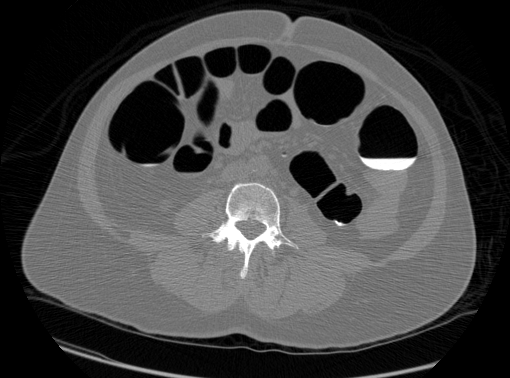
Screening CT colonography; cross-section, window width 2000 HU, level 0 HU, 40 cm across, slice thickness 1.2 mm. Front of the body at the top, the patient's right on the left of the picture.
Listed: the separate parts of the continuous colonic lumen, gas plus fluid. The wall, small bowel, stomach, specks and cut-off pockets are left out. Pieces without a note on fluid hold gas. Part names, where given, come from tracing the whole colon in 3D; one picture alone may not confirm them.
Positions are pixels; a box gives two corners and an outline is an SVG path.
Patient supine: fluid settles along the back wall.
The slice lies about 2 cm above the iliac crests. 5 separate pieces of colon lumen.
| Part | Side | Place | Width | Content |
| --- | --- | --- | --- | --- |
| loop of colon | on the patient's right | x1=109 y1=81 x2=183 y2=166 | 5.0 cm | gas |
| loop of colon | on the patient's left | outline M303 152L317 153L335 179L314 197L295 179L290 171L292 160Z | 2.6 cm | gas |
| loop of colon | on the patient's left | x1=294 y1=61 x2=363 y2=124 | 4.6 cm | gas |
| loop of colon | on the patient's left | outline M340 184L344 186V193L346 196L355 194L359 198L361 206L359 212L344 225H338L332 219L325 216L317 205V202Z | 2.3 cm | 5% of it is fluid, tagged (580 HU), up to 5 mm deep, fluid at x1=333 y1=219 x2=346 y2=225 |
| loop of colon | on the patient's left | x1=359 y1=106 x2=416 y2=170 | 4.2 cm | fluid fills about 20%, tagged bright, near 1080 HU, up to 12 mm deep, fluid at x1=361 y1=156 x2=414 y2=170 |